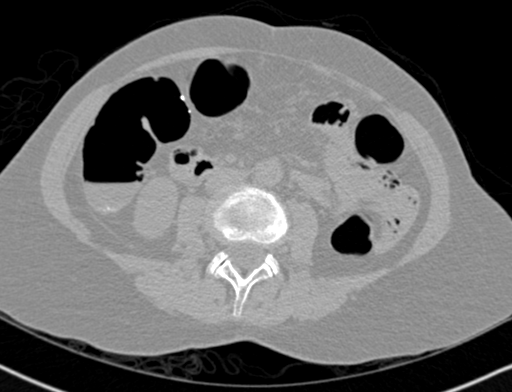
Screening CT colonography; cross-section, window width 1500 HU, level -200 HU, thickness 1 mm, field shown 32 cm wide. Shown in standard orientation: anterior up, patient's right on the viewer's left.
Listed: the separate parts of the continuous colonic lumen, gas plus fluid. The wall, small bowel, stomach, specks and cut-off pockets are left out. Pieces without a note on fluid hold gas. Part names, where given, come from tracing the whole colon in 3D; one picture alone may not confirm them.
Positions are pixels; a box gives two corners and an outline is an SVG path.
Position: supine, as the fluid layers on the posterior side.
Level: about 3 cm above the top of the iliac crests. Colon lumen: 4 pieces.
1. Transverse colon running into the hepatic flexure, on the patient's right: outline M143 78L155 82L166 78L174 83L189 115L188 126L180 137L164 142L155 134L148 118L140 117L141 127L155 144L145 162L135 161L141 168L134 173L141 177L142 186L128 205L103 214L84 195L85 138L110 97Z; 3.5 cm wide; fluid fills about 15%, not tagged, about 20 HU, up to 23 mm deep, fluid at x1=84 y1=179 x2=142 y2=215.
2. Transverse colon, near the midline: x1=190 y1=60 x2=248 y2=115; 3.0 cm wide.
3. Descending colon, on the patient's left: x1=332 y1=216 x2=370 y2=253; 2.0 cm wide.
4. Transverse colon, on the patient's left: x1=356 y1=115 x2=402 y2=162; 2.4 cm wide.